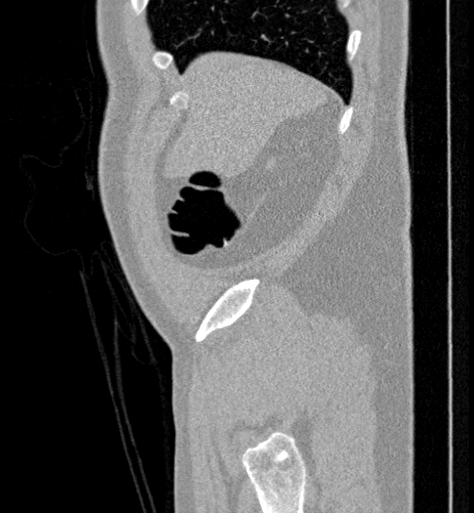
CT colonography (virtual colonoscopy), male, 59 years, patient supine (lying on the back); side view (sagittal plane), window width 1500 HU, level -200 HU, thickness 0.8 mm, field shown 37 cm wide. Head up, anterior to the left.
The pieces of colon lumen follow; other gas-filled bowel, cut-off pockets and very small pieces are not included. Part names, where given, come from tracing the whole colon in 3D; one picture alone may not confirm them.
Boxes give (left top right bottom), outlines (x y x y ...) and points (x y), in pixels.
The plane lies 12 cm right of the midline. 2 separate pieces of colon lumen.
1. Ascending colon: (169 187 238 253); 3.6 cm wide; gas-filled, no fluid.
2. Ascending colon: (190 172 220 186); 1.1 cm wide; gas-filled, no fluid.